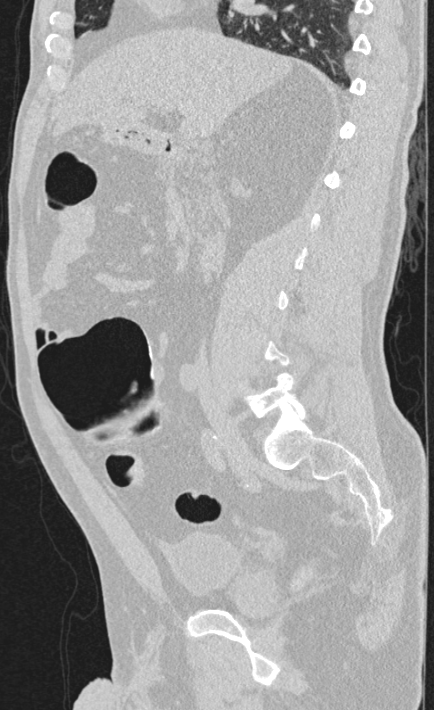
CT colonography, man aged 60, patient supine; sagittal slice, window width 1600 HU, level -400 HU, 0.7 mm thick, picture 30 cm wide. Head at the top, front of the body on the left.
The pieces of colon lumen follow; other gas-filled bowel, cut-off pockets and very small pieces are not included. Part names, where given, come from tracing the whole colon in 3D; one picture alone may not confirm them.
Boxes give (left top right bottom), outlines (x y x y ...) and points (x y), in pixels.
The plane lies 3 cm right of the midline. 5 separate pieces of colon lumen.
1. Loop of colon: (38 317 152 429); 6.0 cm wide; gas-filled; some tagged residue lies along the wall.
2. Loop of colon: (46 152 95 204); 3.0 cm wide; filled with gas.
3. Loop of colon: (106 456 133 486); 1.4 cm wide; gas-filled, no fluid.
4. Loop of colon: (137 418 154 430); 0.7 cm wide; gas-filled, no fluid.
5. Loop of colon: (176 494 219 522); 1.6 cm wide; no fluid.